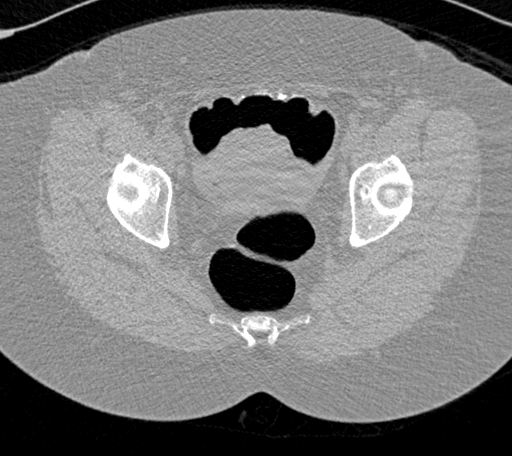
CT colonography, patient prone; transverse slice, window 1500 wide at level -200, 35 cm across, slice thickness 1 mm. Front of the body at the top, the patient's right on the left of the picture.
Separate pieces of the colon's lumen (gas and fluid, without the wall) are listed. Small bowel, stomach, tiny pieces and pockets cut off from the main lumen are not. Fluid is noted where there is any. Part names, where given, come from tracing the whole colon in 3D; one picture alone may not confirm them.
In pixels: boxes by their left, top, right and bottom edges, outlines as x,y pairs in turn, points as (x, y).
Height: about 12 cm below the iliac crests. Colon lumen: 3 pieces.
1. Sigmoid colon, across the midline: outline (259,92,297,95,307,102,306,112,312,117,325,111,333,120,333,134,324,155,313,163,297,156,288,137,268,122,236,126,207,152,197,148,190,128,194,112,202,108,211,110,220,98,238,106); 2.9 cm wide; under 5% fluid, tagged bright, near 350 HU, up to 6 mm deep, fluid at (l=258, t=92, r=270, b=96) and (l=272, t=94, r=297, b=102).
2. Rectum, near the midline: (l=209, t=249, r=294, b=310); 3.5 cm wide.
3. Rectosigmoid region, near the midline: (l=237, t=213, r=314, b=260); 3.1 cm wide.
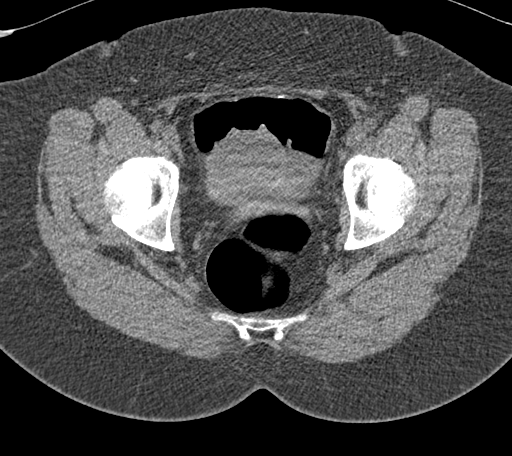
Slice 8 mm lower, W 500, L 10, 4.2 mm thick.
3 separate pieces of colon lumen.
1. Sigmoid colon, across the midline: outline (259,98,298,100,326,116,329,128,319,154,294,146,290,136,283,142,263,121,256,127,231,125,208,149,199,146,195,122,199,115,219,104); 2.6 cm wide.
2. Rectum, near the midline: (l=207, t=242, r=259, b=310); 3.3 cm wide.
3. Rectosigmoid region, near the midline: (l=247, t=218, r=307, b=247); 1.8 cm wide.
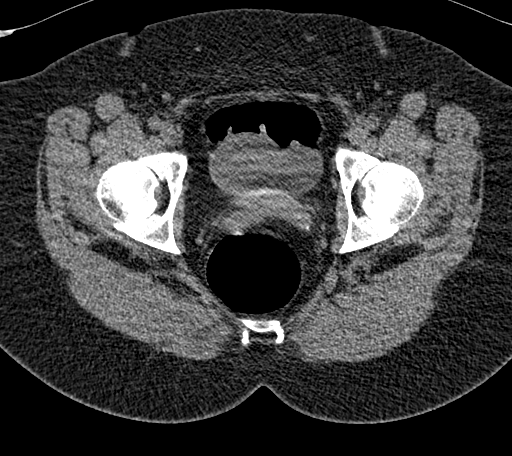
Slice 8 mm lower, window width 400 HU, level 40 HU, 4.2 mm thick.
2 separate pieces of colon lumen.
1. Sigmoid colon, across the midline: outline (266,103,301,107,313,114,317,130,311,142,292,137,282,145,268,132,263,120,257,124,258,130,235,131,228,122,222,137,211,139,208,134,212,119,220,112); 2.4 cm wide.
2. Rectum, near the midline: (l=208, t=237, r=298, b=311); 4.9 cm wide.